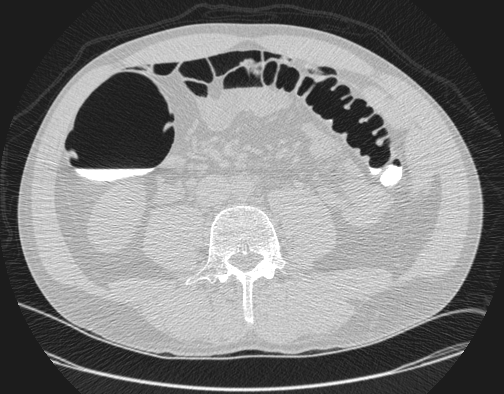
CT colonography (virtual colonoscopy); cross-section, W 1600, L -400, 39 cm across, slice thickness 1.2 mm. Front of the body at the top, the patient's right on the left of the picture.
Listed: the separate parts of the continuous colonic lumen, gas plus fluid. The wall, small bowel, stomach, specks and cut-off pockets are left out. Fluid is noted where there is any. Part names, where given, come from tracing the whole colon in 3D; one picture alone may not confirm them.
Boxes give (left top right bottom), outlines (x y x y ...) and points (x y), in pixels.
Patient supine (lying on the back): fluid settles along the back wall.
Level: about 1 cm above the top of the iliac crests. 5 separate pieces of colon lumen.
Loop of colon, on the patient's right, at (65 72 173 180): 6.8 cm wide, about 10% fluid, contrast-tagged, about 860 HU, up to 12 mm deep, fluid at (76 166 152 180). Loop of colon, near the midline, at (263 62 276 84): 0.8 cm wide. Loop of colon, on the patient's left, at (276 65 298 91): 1.5 cm wide. Loop of colon, on the patient's left, at (298 77 313 94): 0.6 cm wide. Loop of colon, on the patient's left, at outline (329 78 335 79 331 91 348 88 339 98 351 97 342 105 345 110 356 99 372 109 358 123 367 123 375 115 382 120 370 132 375 136 385 131 374 140 381 147 387 139 389 156 383 166 399 162 400 177 393 185 385 186 370 171 371 157 348 143 348 132 336 131 332 117 323 117 307 103 316 84): 2.1 cm wide, 15% of it is fluid, tagged bright, near 1090 HU, up to 20 mm deep, fluid at (370 163 401 187).